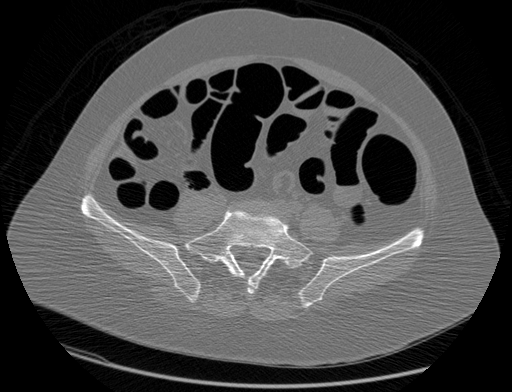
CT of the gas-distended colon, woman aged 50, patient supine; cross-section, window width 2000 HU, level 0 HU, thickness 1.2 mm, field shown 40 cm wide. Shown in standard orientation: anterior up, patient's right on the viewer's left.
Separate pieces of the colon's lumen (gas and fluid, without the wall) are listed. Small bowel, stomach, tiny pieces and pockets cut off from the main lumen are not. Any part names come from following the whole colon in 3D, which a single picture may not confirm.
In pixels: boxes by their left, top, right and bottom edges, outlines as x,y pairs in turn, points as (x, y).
Level: about 3 cm below the top of the iliac crests. Colon lumen: 2 pieces.
1. Sigmoid colon, near the midline: outline (251,64,274,68,283,94,268,116,253,115,261,126,251,156,243,163,251,169,252,180,242,190,231,190,222,186,215,176,212,138,224,110,233,103,233,94,241,92,236,83,238,69); 3.4 cm wide; gas-filled, no fluid.
2. Junction of the sigmoid and descending colon, on the patient's left: (l=362, t=135, r=415, b=204); 4.0 cm wide; filled with gas.